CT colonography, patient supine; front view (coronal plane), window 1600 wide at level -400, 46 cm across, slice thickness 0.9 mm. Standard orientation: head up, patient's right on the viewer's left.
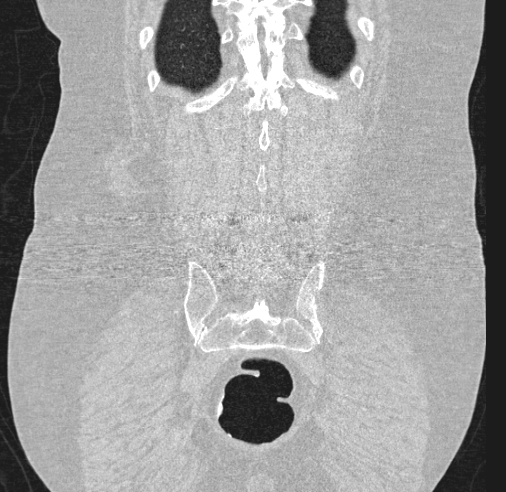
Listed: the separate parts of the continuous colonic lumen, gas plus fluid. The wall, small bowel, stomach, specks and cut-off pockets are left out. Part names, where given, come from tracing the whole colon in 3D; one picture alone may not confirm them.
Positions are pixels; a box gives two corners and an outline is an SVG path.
The open lumen of the colon shows in one place.
| Part | Side | Place | Width | Content |
| --- | --- | --- | --- | --- |
| rectum | across the midline | x1=219 y1=360 x2=293 y2=442 | 5.1 cm | gas-filled; some tagged residue lies along the wall |